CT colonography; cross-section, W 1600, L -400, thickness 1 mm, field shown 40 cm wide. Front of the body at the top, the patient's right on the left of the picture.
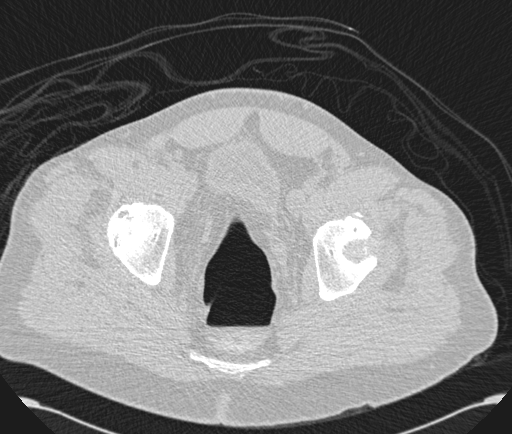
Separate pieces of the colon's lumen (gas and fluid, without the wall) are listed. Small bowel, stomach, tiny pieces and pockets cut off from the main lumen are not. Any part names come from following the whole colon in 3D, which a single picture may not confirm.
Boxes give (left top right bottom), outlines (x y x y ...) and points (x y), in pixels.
Patient supine: fluid settles along the posterior wall.
Height: about 12 cm below the top of the iliac crests. Colon lumen: one piece.
1. Rectum near the sigmoid colon, near the midline: (204 223 275 354); 5.0 cm wide; 20% of it is fluid, not tagged, about 80 HU, up to 24 mm deep, fluid at (206 324 266 354).
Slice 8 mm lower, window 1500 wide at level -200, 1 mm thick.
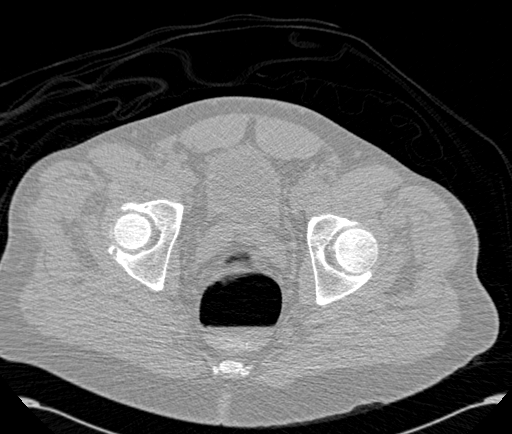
Colon lumen: one piece.
1. Rectum, near the midline: (200 274 281 354); 5.5 cm wide; about 35% fluid, untagged (90 HU), up to 24 mm deep, fluid at (200 324 275 354).
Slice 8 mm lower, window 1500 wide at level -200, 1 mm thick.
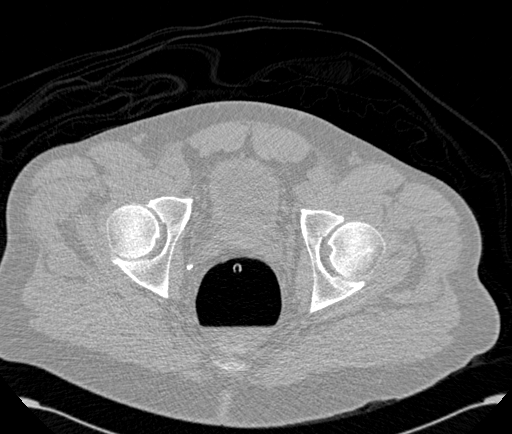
One piece of colon lumen.
1. Rectum, near the midline: (196 258 280 358); 6.5 cm wide; about 25% fluid, untagged (60 HU), up to 27 mm deep, fluid at (199 324 275 358).